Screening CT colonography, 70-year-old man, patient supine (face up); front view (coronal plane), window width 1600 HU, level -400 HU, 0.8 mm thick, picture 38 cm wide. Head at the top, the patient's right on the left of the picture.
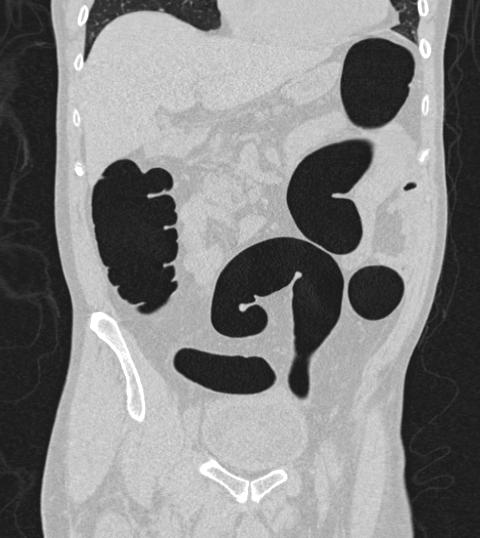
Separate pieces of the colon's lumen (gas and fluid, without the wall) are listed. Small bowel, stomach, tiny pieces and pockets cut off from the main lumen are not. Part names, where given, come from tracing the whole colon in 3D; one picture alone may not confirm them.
Pixels: a box is [left, top, right, bottom], an outline [x, y, x, y, ...], a point [x, y].
6 separate pieces of colon lumen.
1. Colon, on the patient's right: [92, 160, 177, 313]; 5.3 cm wide; gas-filled, no fluid.
2. Colon, near the midline: [174, 348, 274, 393]; 2.9 cm wide; gas-filled, no fluid.
3. Colon, on the patient's left: outline [275, 238, 292, 238, 313, 245, 333, 259, 342, 277, 337, 320, 307, 357, 304, 396, 294, 393, 289, 382, 298, 356, 292, 302, 293, 286, 303, 274, 300, 271, 295, 271, 279, 289, 265, 295, 254, 293, 254, 300, 237, 305, 242, 313, 253, 305, 263, 309, 266, 323, 259, 332, 226, 335, 214, 327, 211, 318, 217, 281, 227, 264, 247, 248]; 3.9 cm wide; gas only.
4. Colon, on the patient's left: [287, 140, 371, 253]; 3.9 cm wide; filled with gas.
5. Colon, on the patient's left: [341, 39, 413, 126]; 5.3 cm wide; filled with gas.
6. Colon, on the patient's left: [348, 266, 403, 319]; 4.0 cm wide; no fluid.